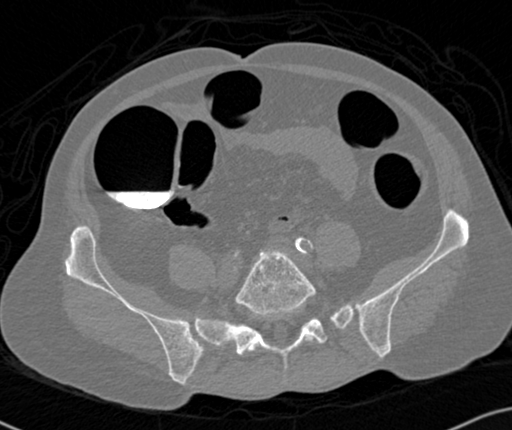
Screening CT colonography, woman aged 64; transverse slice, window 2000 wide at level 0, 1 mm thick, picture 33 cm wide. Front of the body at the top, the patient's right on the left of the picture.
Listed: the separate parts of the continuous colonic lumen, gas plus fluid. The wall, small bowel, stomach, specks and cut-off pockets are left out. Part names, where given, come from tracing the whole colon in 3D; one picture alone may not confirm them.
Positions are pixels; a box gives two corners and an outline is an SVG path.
Patient supine: fluid settles along the back wall.
The slice lies about 3 cm below the iliac crests. The open lumen of the colon shows in 5 places.
Colon, on the patient's right, at x1=94 y1=106 x2=177 y2=208: 5.0 cm wide, about 15% fluid, contrast-tagged, about 1730 HU, up to 13 mm deep, fluid at x1=107 y1=189 x2=170 y2=208. Colon, on the patient's right, at x1=179 y1=121 x2=214 y2=187: 2.1 cm wide, no fluid. Colon, near the midline, at x1=205 y1=71 x2=260 y2=127: 2.8 cm wide, filled with gas. Colon, on the patient's left, at x1=338 y1=91 x2=397 y2=146: 3.2 cm wide, gas only. Colon, on the patient's left, at x1=375 y1=154 x2=419 y2=207: 2.6 cm wide, no fluid.